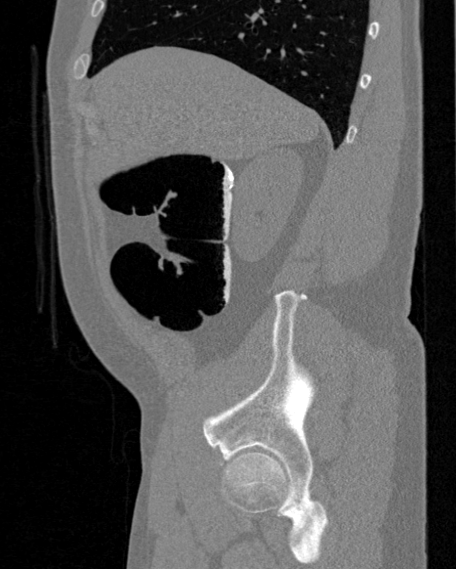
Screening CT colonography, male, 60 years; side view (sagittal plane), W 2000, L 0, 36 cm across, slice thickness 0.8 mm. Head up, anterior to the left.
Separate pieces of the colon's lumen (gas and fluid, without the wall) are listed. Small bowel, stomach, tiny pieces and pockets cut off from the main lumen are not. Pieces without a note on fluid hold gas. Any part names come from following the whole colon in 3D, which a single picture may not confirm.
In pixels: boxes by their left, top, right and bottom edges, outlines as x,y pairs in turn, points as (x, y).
The fluid lies against the back wall of the bowel, so the patient is supine.
The plane lies 8 cm right of the midline. The open lumen of the colon shows in one place.
1. Loop of colon: (l=100, t=155, r=233, b=330); 4.4 cm wide; fluid fills about 5%, tagged bright, near 570 HU, up to 10 mm deep, fluid at (l=221, t=164, r=233, b=239) and (l=222, t=245, r=230, b=302).